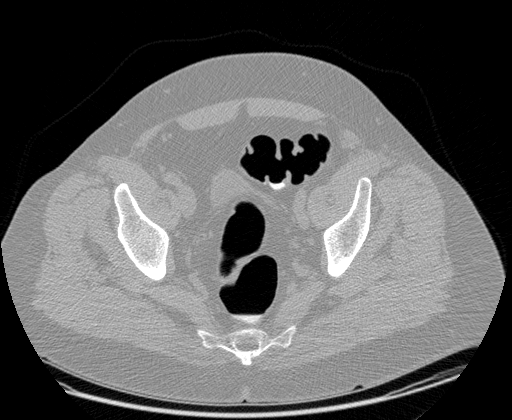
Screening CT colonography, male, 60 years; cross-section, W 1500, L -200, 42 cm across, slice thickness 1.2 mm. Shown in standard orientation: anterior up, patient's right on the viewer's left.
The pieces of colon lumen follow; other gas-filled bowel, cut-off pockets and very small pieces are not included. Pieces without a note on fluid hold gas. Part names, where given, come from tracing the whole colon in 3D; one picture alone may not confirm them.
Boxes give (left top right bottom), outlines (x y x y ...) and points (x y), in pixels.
Patient supine: fluid settles along the back wall.
The slice lies about 12 cm below the top of the iliac crests. Colon lumen: 3 pieces.
| Part | Side | Place | Width | Content |
| --- | --- | --- | --- | --- |
| rectum | near the midline | (220 256 276 322) | 3.3 cm | 10% of it is fluid, tagged (330 HU), up to 8 mm deep, fluid at (231 313 262 322) |
| upper rectum or lowest sigmoid colon | near the midline | outline (241 203 251 204 259 211 263 218 263 232 258 247 247 254 234 258 226 273 222 271 224 270 222 263 227 258 222 248 223 236 229 219 236 213 236 207) | 3.0 cm | gas |
| sigmoid colon | near the midline | outline (261 135 273 141 274 157 278 161 283 158 280 143 284 139 292 143 292 156 304 151 299 141 305 135 311 135 316 141 319 140 319 135 323 136 328 141 328 147 324 160 318 162 317 168 311 174 304 173 300 182 293 183 292 173 286 169 284 186 274 189 264 182 270 179 268 174 260 180 251 175 241 163 246 153 254 153 252 139) | 2.1 cm | about 5% fluid, tagged (480 HU), up to 10 mm deep, fluid at (264 178 285 189) |